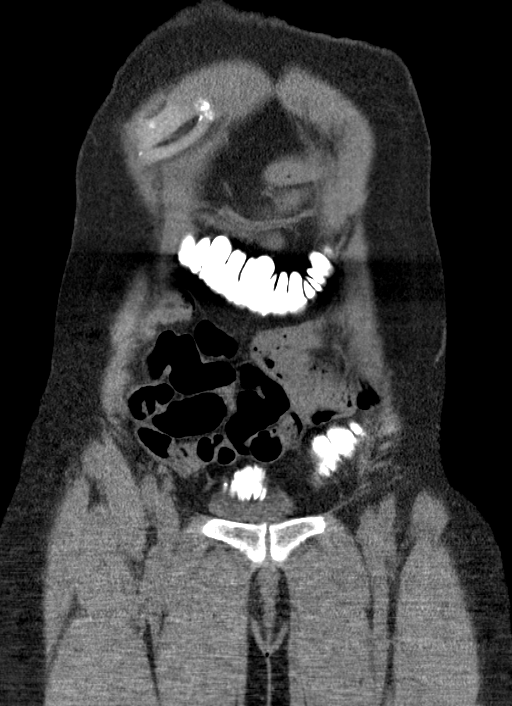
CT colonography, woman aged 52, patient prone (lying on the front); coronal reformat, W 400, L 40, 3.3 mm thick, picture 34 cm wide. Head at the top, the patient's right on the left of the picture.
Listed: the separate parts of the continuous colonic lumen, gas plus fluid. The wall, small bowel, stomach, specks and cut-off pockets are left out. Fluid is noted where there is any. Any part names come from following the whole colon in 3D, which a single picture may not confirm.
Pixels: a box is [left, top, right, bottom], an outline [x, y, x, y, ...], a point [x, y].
3 separate pieces of colon lumen.
1. Transverse colon, across the midline: outline [218, 237, 225, 238, 232, 251, 241, 252, 245, 257, 244, 269, 250, 259, 266, 256, 272, 262, 274, 276, 285, 273, 288, 280, 290, 274, 298, 273, 302, 283, 310, 277, 310, 256, 320, 254, 328, 261, 329, 272, 321, 289, 296, 309, 253, 310, 218, 292, 199, 270, 192, 270, 188, 262, 180, 259, 189, 241, 194, 248, 202, 240]; 2.8 cm wide; filled with fluid, tagged bright, near 1200 HU.
2. Sigmoid colon, near the midline: [226, 467, 265, 499]; 1.9 cm wide; fluid-filled, almost no gas, tagged bright, near 660 HU.
3. Sigmoid colon, on the patient's left: [317, 433, 341, 449]; 0.8 cm wide; filled with fluid, tagged bright, near 770 HU.